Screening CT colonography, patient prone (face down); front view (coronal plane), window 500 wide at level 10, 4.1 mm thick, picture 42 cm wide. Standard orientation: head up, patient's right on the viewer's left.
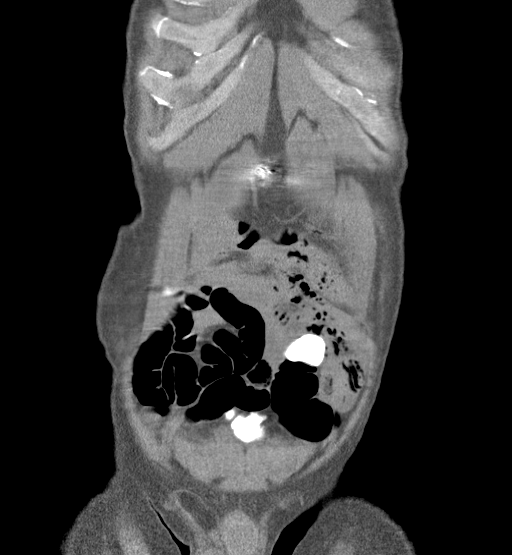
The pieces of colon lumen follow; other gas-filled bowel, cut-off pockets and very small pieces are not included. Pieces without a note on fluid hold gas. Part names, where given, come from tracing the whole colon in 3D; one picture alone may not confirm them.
Boxes give (left top right bottom), outlines (x y x y ...) and points (x y), in pixels.
2 separate pieces of colon lumen.
Sigmoid colon, near the midline, at (232 418 258 439): 1.6 cm wide, filled with fluid, contrast-tagged, about 1100 HU. Sigmoid colon, on the patient's left, at outline (307 335 318 337 323 343 323 351 320 362 310 366 313 370 298 371 312 374 316 379 316 390 304 403 315 400 328 407 332 420 329 428 317 439 304 437 292 430 273 405 273 386 287 360 285 356 298 339): 3.0 cm wide, fluid fills about 25%, tagged (1130 HU), fluid at (285 335 323 366).